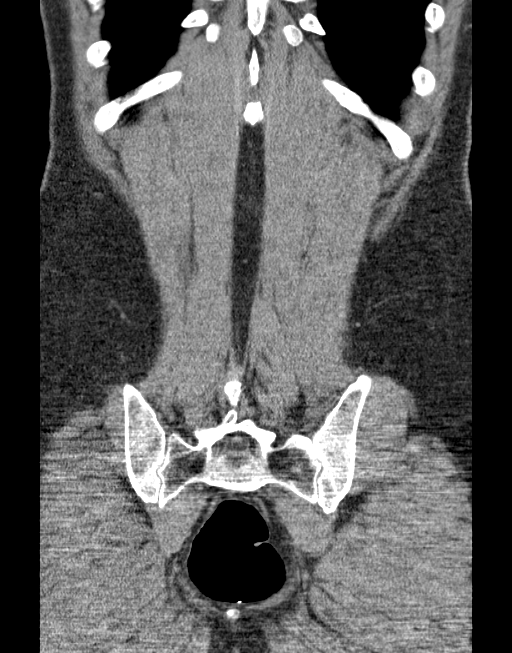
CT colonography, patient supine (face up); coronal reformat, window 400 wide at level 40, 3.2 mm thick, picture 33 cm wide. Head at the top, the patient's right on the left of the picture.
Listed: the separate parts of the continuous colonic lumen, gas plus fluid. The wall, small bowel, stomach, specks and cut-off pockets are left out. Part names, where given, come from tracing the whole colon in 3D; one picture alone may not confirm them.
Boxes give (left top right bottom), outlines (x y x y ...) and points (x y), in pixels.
The open lumen of the colon shows in one place.
Rectum near the sigmoid colon, near the midline, at (189 502 282 600): 4.2 cm wide, filled with gas.